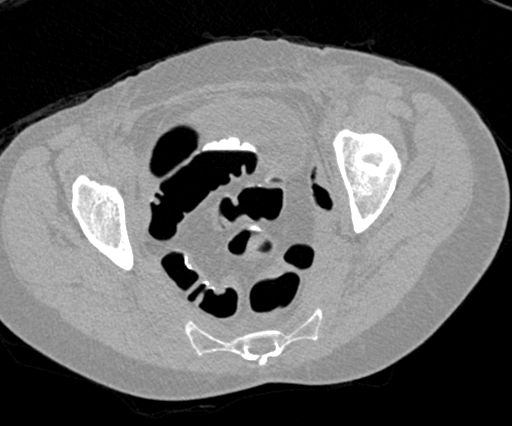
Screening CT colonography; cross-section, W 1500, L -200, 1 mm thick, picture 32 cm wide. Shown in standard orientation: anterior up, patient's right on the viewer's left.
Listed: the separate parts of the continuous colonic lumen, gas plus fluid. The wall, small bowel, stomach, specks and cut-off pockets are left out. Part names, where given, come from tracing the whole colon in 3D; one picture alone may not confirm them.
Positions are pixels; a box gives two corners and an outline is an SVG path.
The fluid lies against the anterior wall of the bowel, so the patient is prone (lying on the front).
Level: about 9 cm below the iliac crests. 7 separate pieces of colon lumen.
1. Loop of colon, on the patient's right: outline M231 137L254 147L253 170L248 172L242 163L239 175L229 172L226 183L210 189L192 209L182 212L170 237H154L149 231L153 214L151 203L157 206L161 202L155 195L165 194L161 184L202 153L204 146Z; 2.4 cm wide; about 10% fluid, tagged bright, near 950 HU, up to 11 mm deep, fluid at x1=203 y1=137 x2=255 y2=153.
2. Loop of colon, on the patient's right: outline M178 127L188 128L194 132L196 146L172 168L162 175H157L151 170L153 151L162 136Z; 1.9 cm wide; gas-filled, no fluid.
3. Loop of colon, on the patient's right: outline M171 253L180 254L183 258V264L185 267L197 275V278L185 289L177 284L176 281L168 274L162 264L163 258Z; 1.3 cm wide; gas, with bright residue at its wall.
4. Loop of colon, near the midline: x1=200 y1=288 x2=236 y2=316; 1.4 cm wide; gas only.
5. Loop of colon, near the midline: x1=220 y1=188 x2=282 y2=220; 1.8 cm wide; gas only.
6. Loop of colon, near the midline: x1=229 y1=231 x2=249 y2=253; 0.9 cm wide; gas-filled, no fluid.
7. Loop of colon, near the midline: x1=250 y1=273 x2=298 y2=311; 1.8 cm wide; gas-filled, no fluid.
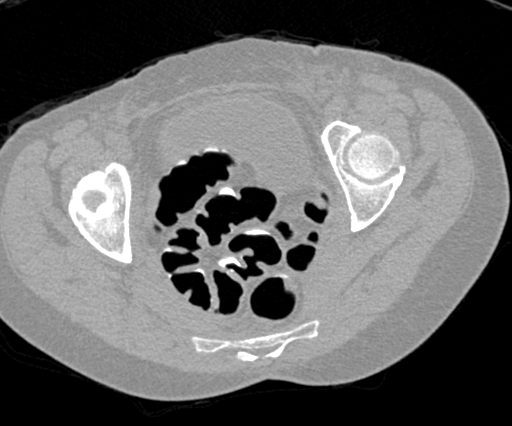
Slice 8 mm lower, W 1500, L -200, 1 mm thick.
7 separate pieces of colon lumen.
1. Loop of colon, on the patient's right: outline M208 148L224 150L230 160L225 166L227 177L216 179L212 185L206 183L205 191L189 209L176 211V220L171 224H164L156 215L162 197V179L174 168L186 165L192 157H202Z; 2.4 cm wide; under 5% fluid, contrast-tagged, about 370 HU, up to 4 mm deep, fluid at x1=205 y1=148 x2=224 y2=153.
2. Loop of colon, on the patient's right: outline M164 253H174L180 255L190 253L197 259V261L178 265L173 270L168 271L165 268L162 261V256Z; 1.0 cm wide; gas only.
3. Loop of colon, on the patient's right: outline M181 229L195 231L198 234L195 236V243L199 247L191 250L185 246L170 244L169 242L171 240L177 239L179 237L177 232Z; 1.1 cm wide; gas-filled, no fluid.
4. Loop of colon, on the patient's right: outline M188 273L201 274L209 294V305L206 309H204L201 305L194 304L189 300L193 292L190 287L181 292L172 280L173 275Z; 1.1 cm wide; gas, with bright residue at its wall.
5. Loop of colon, near the midline: outline M222 188H230L236 194L237 201L242 198L240 192L244 188L268 191L275 201L266 219L261 220L254 215L236 224L230 221L227 223L229 230L219 235L218 243L211 244L207 233L196 219L198 215L209 217L206 205L219 195Z; 1.8 cm wide; about 5% fluid, contrast-tagged, about 990 HU, up to 7 mm deep, fluid at x1=219 y1=188 x2=236 y2=198.
6. Loop of colon, near the midline: outline M239 235L271 237L280 251V256L271 264L256 260L254 264L261 273L247 275L245 279L232 267L226 266L219 270L241 288L235 309L224 313L219 310V289L214 277L219 261L228 257L235 258L240 268L245 270L248 264L244 257L254 255V250L249 246L234 251L229 247L230 242Z; 1.5 cm wide; about 10% fluid, tagged (1040 HU), up to 9 mm deep, fluid at x1=218 y1=257 x2=240 y2=271.
7. Loop of colon, near the midline: x1=251 y1=278 x2=293 y2=318; 2.1 cm wide; filled with gas.
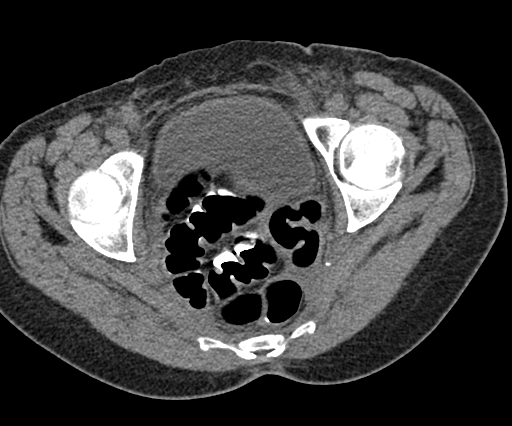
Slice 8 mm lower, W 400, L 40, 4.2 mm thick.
Colon lumen: 6 pieces.
1. Loop of colon, on the patient's right: outline M218 191L227 192L232 195L231 199L242 203L245 209L242 215L244 217L239 220L231 217L230 227L221 229L212 238L200 234L195 244L202 253L193 257L197 266L172 271L167 263L168 258L173 255V251L167 246V241L172 237V230L183 224L191 232L195 231L197 228L191 217L195 213L206 214L208 210L203 202L208 193Z; 1.8 cm wide; about 5% fluid, contrast-tagged, about 310 HU, up to 4 mm deep, fluid at x1=208 y1=191 x2=232 y2=197.
2. Loop of colon, on the patient's right: x1=169 y1=184 x2=196 y2=210; 0.8 cm wide; gas only.
3. Loop of colon, on the patient's right: outline M194 274L199 275L201 277V282L199 284L198 289L200 291H204L203 303L200 306H195L192 304V297L189 295H183L174 283L177 280L186 278Z; 1.1 cm wide; gas only.
4. Loop of colon, near the midline: outline M241 245L249 246L252 250L256 247H264L268 250V258L259 261L260 265L266 270L265 274L261 277L251 276L248 281H244L230 272L228 274V282L231 288L227 292L221 293L210 282V274L213 272L220 277L224 273L225 270L221 263V255L223 253L235 254L236 263L241 267L245 266L246 260L240 251Z; 1.0 cm wide; 15% of it is fluid, tagged (1270 HU), up to 8 mm deep, fluid at x1=240 y1=245 x2=251 y2=252 and x1=221 y1=253 x2=237 y2=264.
5. Loop of colon, near the midline: x1=228 y1=297 x2=257 y2=322; 1.3 cm wide; filled with gas.
6. Loop of colon, near the midline: x1=269 y1=282 x2=299 y2=321; 1.7 cm wide; gas-filled, no fluid.